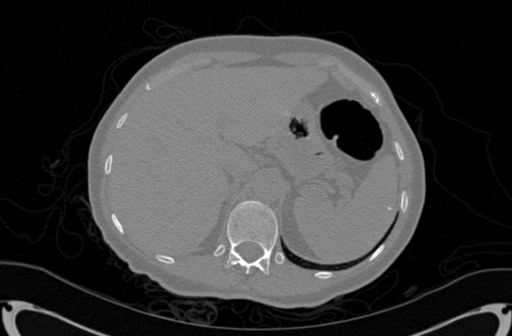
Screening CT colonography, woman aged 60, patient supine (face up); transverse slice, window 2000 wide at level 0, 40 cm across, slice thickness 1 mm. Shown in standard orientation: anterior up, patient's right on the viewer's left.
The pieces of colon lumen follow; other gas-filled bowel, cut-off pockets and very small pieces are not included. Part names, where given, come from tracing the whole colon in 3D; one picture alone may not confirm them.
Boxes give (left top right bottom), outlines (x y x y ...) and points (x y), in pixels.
Height: about 14 cm above the iliac crests. Colon lumen: one piece.
| Part | Side | Place | Width | Content |
| --- | --- | --- | --- | --- |
| splenic flexure | on the patient's left | (321 100 381 159) | 3.2 cm | gas only |